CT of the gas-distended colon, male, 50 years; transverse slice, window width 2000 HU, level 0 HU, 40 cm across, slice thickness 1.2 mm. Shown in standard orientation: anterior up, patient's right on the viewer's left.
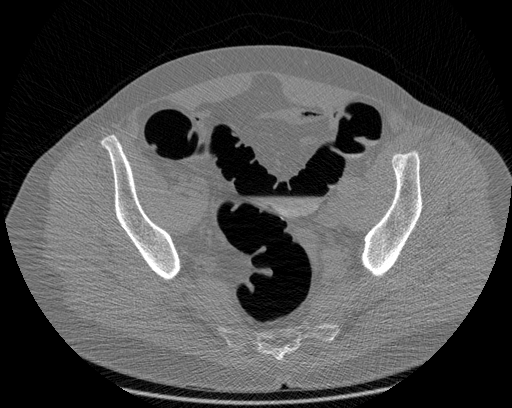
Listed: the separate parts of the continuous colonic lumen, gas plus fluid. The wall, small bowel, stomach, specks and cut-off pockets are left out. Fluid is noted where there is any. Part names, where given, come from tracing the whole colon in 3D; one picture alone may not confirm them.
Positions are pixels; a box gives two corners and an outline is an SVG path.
Patient supine (lying on the back): fluid settles along the back wall.
Height: about 12 cm below the top of the iliac crests. The open lumen of the colon shows in 4 places.
1. Colonic loop, on the patient's right: x1=145 y1=110 x2=197 y2=159; 3.0 cm wide.
2. Colonic loop, across the midline: outline M220 125L228 127L230 134L238 139L235 148L242 144L251 148L254 156L248 161L250 164L256 160L267 174L275 177L273 190L286 183L289 197L290 180L306 168L323 146L344 160L341 175L336 181L326 183L325 199L319 209L305 215H283L256 199V194H240L234 183L236 178L228 180L224 176L210 146L214 129Z; 2.6 cm wide; 20% of it is fluid, near 170 HU, up to 18 mm deep, fluid at x1=256 y1=194 x2=325 y2=216.
3. Colonic loop, across the midline: outline M228 203L231 213L248 204L260 214L278 217L286 225L282 232L306 254L310 268L308 290L289 312L262 321L242 306L237 295L239 287L245 286L252 294L255 286L250 277L256 273L270 278L273 270L252 262L253 257L266 251L265 244L250 254L228 240L218 221L219 209Z; 3.3 cm wide.
4. Colonic loop, on the patient's left: outline M355 103L370 106L377 111L381 124L379 137L372 139L366 135H354L352 139L360 144L363 150L345 152L334 145L339 131L340 120L342 118L347 121L351 119L353 114L346 109Z; 2.2 cm wide; gas-filled; some tagged residue lies along the wall.